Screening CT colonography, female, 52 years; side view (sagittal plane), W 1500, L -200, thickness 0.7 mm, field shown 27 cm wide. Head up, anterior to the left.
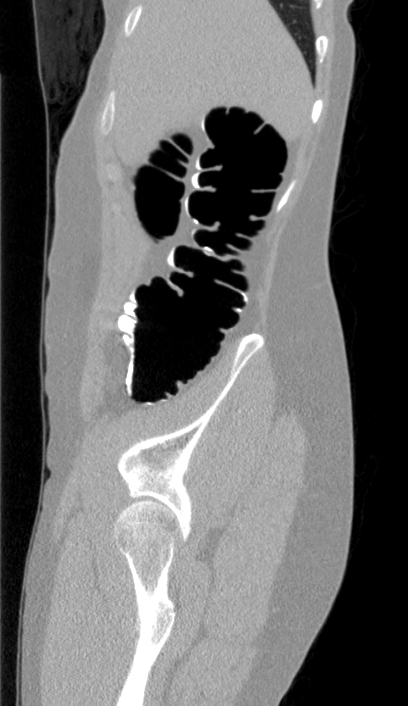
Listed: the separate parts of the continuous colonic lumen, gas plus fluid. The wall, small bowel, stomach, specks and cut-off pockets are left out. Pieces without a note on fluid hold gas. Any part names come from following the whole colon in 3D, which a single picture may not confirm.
Positions are pixels; a box gives two corners and an outline is an SVG path.
The fluid lies against the anterior wall of the bowel, so the patient is prone (lying on the front).
The plane lies 10 cm right of the midline. 5 separate pieces of colon lumen.
| Part | Place | Width | Content |
| --- | --- | --- | --- |
| cecum near the ascending colon | outline M180 246L222 262H239V270L230 271L244 278L245 289L218 278L213 282L235 291L243 304L230 307L237 315L236 322L217 329L223 337L216 353L192 377L185 382L176 379L175 392L164 390V398L136 400L127 388L131 351L118 319L125 314L124 305L130 301L133 289L149 287L155 278L163 279L179 298L183 297L184 290L172 281V274L189 278L195 274L168 261L170 252Z | 5.5 cm | fluid fills about 10%, tagged bright, near 1080 HU, fluid at x1=168 y1=250 x2=176 y2=266 and outline M133 289H137L135 293V298L138 304V307L136 308V315L139 321H137L133 326V328L136 329L134 332L135 371L132 372V379L134 381L132 393H130L127 388L126 378L131 360V351L129 348L130 346L124 340L126 333L119 327L118 319L120 316L125 314L124 305L126 302L130 301V295Z |
| transverse colon | x1=135 y1=166 x2=183 y2=238 | 2.9 cm | gas |
| transverse colon near the right colic (hepatic) flexure | outline M162 141H166L167 143L172 145L185 157L186 161L178 158L176 160L179 165L185 168L182 176L176 175L175 173L166 170L165 168L157 166L153 164L150 160L152 155L156 151L162 150Z | 1.3 cm | gas |
| transverse colon near the right colic (hepatic) flexure | x1=174 y1=134 x2=191 y2=153 | 0.7 cm | gas |
| right colic (hepatic) flexure running into the ascending colon | outline M234 107L261 119L253 134L271 127L284 141L286 158L276 187L250 189L274 193L266 214L248 216L262 226L251 236L234 233L248 240L246 248L227 242L232 253L218 254L195 237L199 230L217 232L221 223L200 222L190 214L189 200L195 191L217 189L195 187L192 177L223 167H197L196 160L215 148L206 118L217 109L228 115Z | 3.6 cm | a little fluid, tagged (870 HU), up to 6 mm deep, fluid at x1=192 y1=172 x2=200 y2=187 |